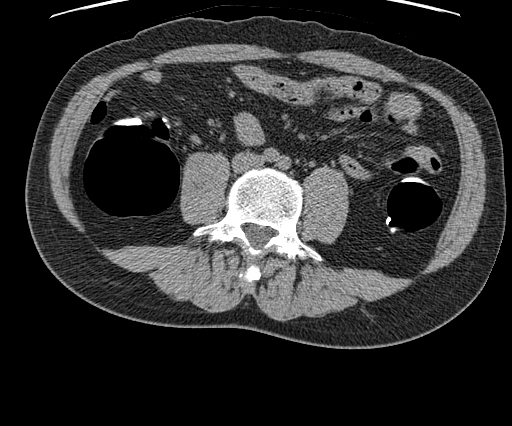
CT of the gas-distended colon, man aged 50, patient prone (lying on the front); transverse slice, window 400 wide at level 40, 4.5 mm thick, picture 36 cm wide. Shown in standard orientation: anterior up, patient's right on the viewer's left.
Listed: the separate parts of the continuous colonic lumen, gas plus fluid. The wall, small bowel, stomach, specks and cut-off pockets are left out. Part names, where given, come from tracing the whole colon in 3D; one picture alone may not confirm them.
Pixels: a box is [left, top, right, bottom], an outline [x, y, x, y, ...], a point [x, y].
The slice lies about 1 cm above the top of the iliac crests. The open lumen of the colon shows in 3 places.
1. Loop of colon, on the patient's right: [84, 138, 178, 214]; 5.1 cm wide; filled with gas.
2. Loop of colon, on the patient's right: [116, 120, 146, 132]; 0.8 cm wide; fluid fills about 75%, tagged (500 HU), up to 6 mm deep, fluid at [116, 120, 140, 128].
3. Loop of colon, on the patient's left: [388, 178, 440, 228]; 3.0 cm wide; about 5% fluid, contrast-tagged, about 660 HU, up to 6 mm deep, fluid at [402, 178, 424, 186].